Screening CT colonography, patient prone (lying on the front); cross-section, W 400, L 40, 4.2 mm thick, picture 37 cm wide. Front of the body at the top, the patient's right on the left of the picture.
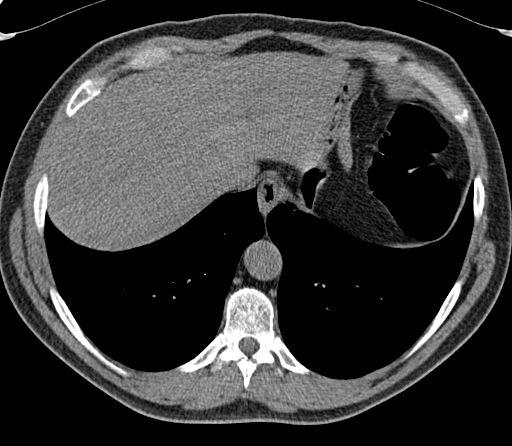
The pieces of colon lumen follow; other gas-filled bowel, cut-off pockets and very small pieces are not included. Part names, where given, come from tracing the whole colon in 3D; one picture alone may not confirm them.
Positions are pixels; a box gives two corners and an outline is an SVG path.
Level: about 20 cm above the top of the iliac crests. One piece of colon lumen.
1. Descending colon running into the left colic (splenic) flexure, on the patient's left: outline M405 106L428 112L446 136L441 149L417 147L429 159L404 170L411 175L423 168H435L444 176L442 184L446 189L450 183L456 188L453 213L444 230L431 238L415 233L418 224L404 229L370 185L369 170L375 159L397 158L381 150L380 142L396 136L388 127L397 111Z; 3.8 cm wide; filled with gas.